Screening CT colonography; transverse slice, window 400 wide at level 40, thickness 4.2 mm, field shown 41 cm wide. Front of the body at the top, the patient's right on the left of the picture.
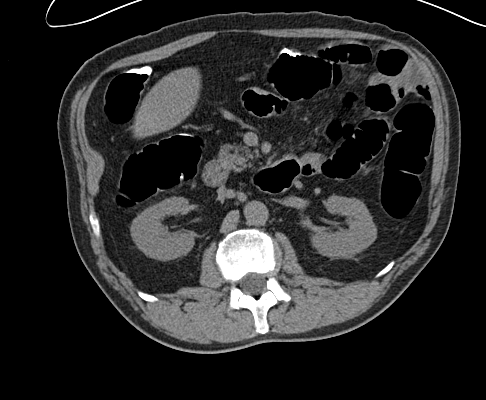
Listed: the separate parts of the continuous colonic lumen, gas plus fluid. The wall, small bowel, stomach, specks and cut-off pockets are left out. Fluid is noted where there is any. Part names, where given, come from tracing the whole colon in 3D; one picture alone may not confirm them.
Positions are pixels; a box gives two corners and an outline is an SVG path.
Patient prone (face down): fluid settles along the front wall.
The slice lies about 9 cm above the top of the iliac crests. Colon lumen: 5 pieces.
Transverse colon, on the patient's right, at outline M143 67H148L149 73L141 81V88L137 92L136 101L129 116L122 121L113 120L106 110L108 103L107 94L111 83L127 71Z: 2.5 cm wide, fluid fills about 10%, tagged bright, near 1080 HU, up to 8 mm deep, fluid at x1=127 y1=67 x2=149 y2=75. Right colic (hepatic) flexure, on the patient's right, at outline M177 136L190 138L198 148L195 172L186 178L181 170L176 182L165 187L156 185L155 190L142 199L136 198L122 186L126 164L132 156L143 154L147 147H159L162 141Z: 3.3 cm wide. Transverse colon, on the patient's left, at x1=272 y1=54 x2=330 y2=99: 3.0 cm wide, gas-filled; some tagged residue lies along the wall. Descending colon, on the patient's left, at x1=383 y1=169 x2=419 y2=215: 2.9 cm wide. Descending colon, on the patient's left, at x1=386 y1=107 x2=433 y2=172: 2.8 cm wide.